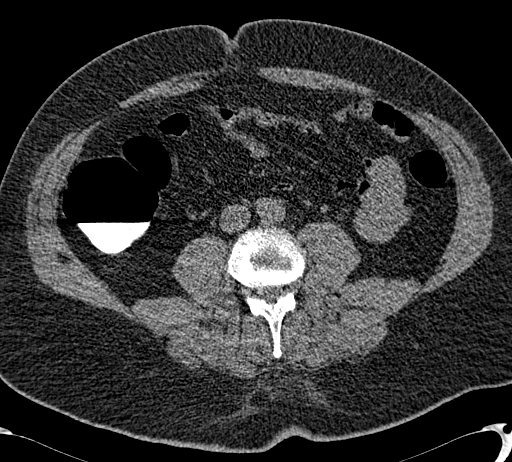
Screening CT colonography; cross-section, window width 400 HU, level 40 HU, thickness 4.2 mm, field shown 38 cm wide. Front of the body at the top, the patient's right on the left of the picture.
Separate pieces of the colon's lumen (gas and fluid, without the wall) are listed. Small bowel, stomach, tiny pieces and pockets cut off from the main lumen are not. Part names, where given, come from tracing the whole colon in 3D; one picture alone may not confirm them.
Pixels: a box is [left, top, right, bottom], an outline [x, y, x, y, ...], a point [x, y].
The fluid lies against the posterior wall of the bowel, so the patient is supine.
Level: about 3 cm above the top of the iliac crests. 3 separate pieces of colon lumen.
1. Ascending colon, on the patient's right: [64, 159, 157, 252]; 4.7 cm wide; fluid fills about 25%, tagged (880 HU), up to 24 mm deep, fluid at [76, 220, 147, 252].
2. Upper cecum or lowest ascending colon, on the patient's right: outline [136, 138, 150, 139, 162, 148, 169, 164, 167, 178, 161, 186, 156, 185, 126, 155, 126, 144]; 2.2 cm wide; filled with gas.
3. Descending colon, on the patient's left: [411, 152, 444, 186]; 2.2 cm wide; gas only.
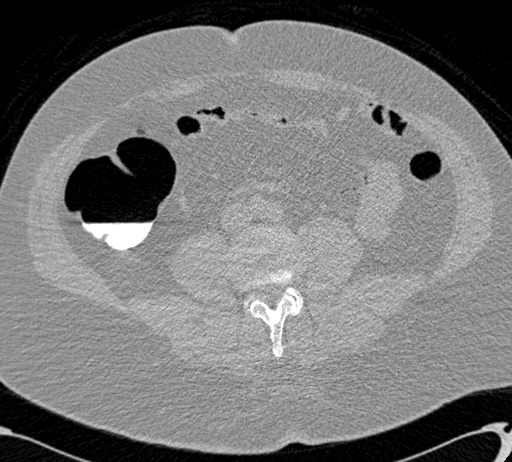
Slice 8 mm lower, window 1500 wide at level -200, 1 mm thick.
The open lumen of the colon shows in 2 places.
1. Ascending colon near the cecum, on the patient's right: outline [131, 138, 158, 143, 168, 152, 175, 170, 171, 187, 158, 202, 146, 234, 122, 250, 88, 230, 82, 210, 70, 210, 65, 196, 70, 176, 81, 162, 89, 159, 106, 156, 123, 173, 133, 176, 117, 153, 119, 144]; 5.0 cm wide; 15% of it is fluid, tagged (970 HU), up to 23 mm deep, fluid at [84, 220, 151, 250].
2. Descending colon, on the patient's left: [410, 152, 439, 179]; 1.7 cm wide; gas-filled, no fluid.
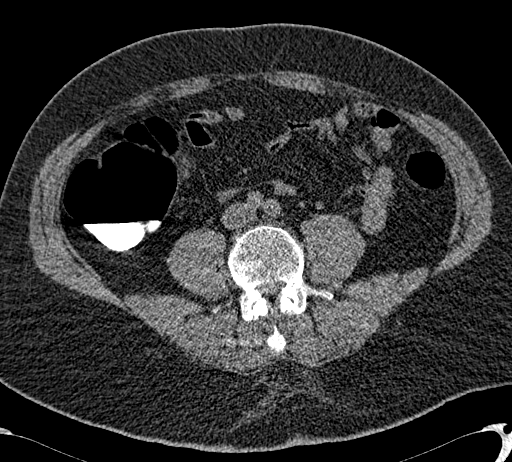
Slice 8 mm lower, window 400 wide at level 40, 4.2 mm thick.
4 separate pieces of colon lumen.
1. Ascending colon near the cecum, on the patient's right: outline [120, 144, 128, 144, 152, 160, 169, 164, 175, 183, 159, 216, 137, 219, 136, 243, 116, 250, 68, 210, 65, 195, 72, 175, 83, 162, 93, 162, 93, 169, 99, 173, 105, 166, 105, 154]; 4.9 cm wide; 15% of it is fluid, tagged bright, near 960 HU, up to 24 mm deep, fluid at [84, 219, 138, 250].
2. Upper cecum or lowest ascending colon, on the patient's right: [126, 125, 150, 142]; 1.1 cm wide; gas only.
3. Upper cecum or lowest ascending colon, on the patient's right: outline [150, 121, 157, 121, 159, 123, 160, 122, 168, 129, 168, 131, 171, 134, 170, 136, 172, 138, 172, 148, 169, 149, 153, 131, 149, 125]; 0.9 cm wide; no fluid.
4. Descending colon, on the patient's left: [408, 153, 443, 187]; 2.3 cm wide; filled with gas.